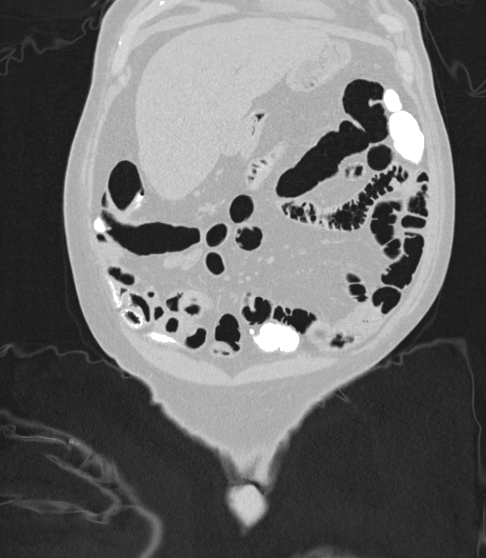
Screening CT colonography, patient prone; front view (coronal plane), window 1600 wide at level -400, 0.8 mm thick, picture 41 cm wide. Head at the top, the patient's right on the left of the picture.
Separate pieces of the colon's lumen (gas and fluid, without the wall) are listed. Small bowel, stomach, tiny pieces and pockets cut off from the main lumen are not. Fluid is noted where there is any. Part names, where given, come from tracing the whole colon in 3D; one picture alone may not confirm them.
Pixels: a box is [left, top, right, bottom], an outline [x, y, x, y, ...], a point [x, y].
Colon lumen: 6 pieces.
| Part | Side | Place | Width | Content |
| --- | --- | --- | --- | --- |
| transverse colon | on the patient's right | [94, 218, 104, 231] | 0.8 cm | fluid-filled, almost no gas, tagged (1240 HU) |
| transverse colon | on the patient's right | outline [103, 212, 116, 223, 126, 227, 137, 228, 145, 224, 160, 223, 174, 228, 197, 229, 199, 239, 185, 248, 139, 254, 122, 246, 107, 231, 112, 227, 104, 218] | 2.5 cm | gas |
| transverse colon | on the patient's right | [109, 161, 140, 208] | 2.6 cm | gas |
| sigmoid colon | near the midline | [251, 323, 298, 351] | 2.2 cm | fluid-filled, almost no gas, contrast-tagged, about 1190 HU |
| splenic flexure running into the transverse colon | on the patient's left | outline [355, 80, 376, 83, 382, 88, 381, 98, 370, 97, 367, 105, 370, 108, 380, 105, 386, 120, 386, 135, 345, 155, 333, 173, 302, 193, 278, 194, 276, 189, 281, 176, 293, 169, 326, 134, 338, 132, 344, 121, 358, 130, 366, 130, 343, 104, 345, 90] | 2.7 cm | gas |
| descending colon running into the splenic flexure | on the patient's left | outline [387, 90, 393, 90, 396, 93, 400, 109, 412, 117, 422, 134, 422, 149, 416, 163, 405, 157, 395, 146, 395, 140, 390, 129, 390, 117, 395, 111, 389, 109, 385, 103, 384, 96] | 2.3 cm | filled with fluid, contrast-tagged, about 1200 HU |